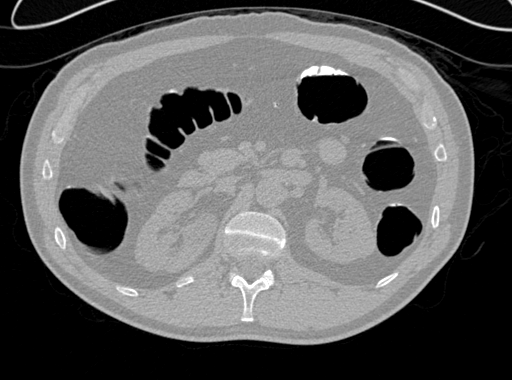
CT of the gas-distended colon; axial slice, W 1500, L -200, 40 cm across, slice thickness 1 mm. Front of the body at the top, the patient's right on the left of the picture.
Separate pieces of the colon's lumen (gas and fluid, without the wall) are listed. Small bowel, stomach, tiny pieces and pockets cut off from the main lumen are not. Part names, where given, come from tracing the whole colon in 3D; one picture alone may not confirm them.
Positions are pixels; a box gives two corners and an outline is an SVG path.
Position: prone (lying on the front), as the fluid layers on the front side.
Level: about 13 cm above the iliac crests. The open lumen of the colon shows in 8 places.
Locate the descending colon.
On the patient's left, x1=377 y1=203 x2=421 y2=255, 2.8 cm wide, gas only.
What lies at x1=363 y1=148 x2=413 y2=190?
Transverse colon, 3.2 cm wide, gas only.
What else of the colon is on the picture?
Ascending colon near the right colic (hepatic) flexure, on the patient's right, x1=59 y1=189 x2=126 y2=250, 3.7 cm wide, gas only.
Transverse colon near the right colic (hepatic) flexure, on the patient's right, x1=146 y1=154 x2=163 y2=168, 0.7 cm wide, no fluid.
Transverse colon near the right colic (hepatic) flexure, on the patient's right, x1=147 y1=139 x2=169 y2=158, 0.7 cm wide, no fluid.
Transverse colon, on the patient's right, outline M188 88L221 93L229 115L216 120L214 110L209 104L207 107L211 122L199 127L192 117L194 129L190 133L178 126L176 128L184 138L178 146L172 148L151 133V112L163 106L161 100L170 90L182 96Z, 2.4 cm wide, gas only.
Transverse colon, near the midline, x1=228 y1=93 x2=240 y2=113, 0.7 cm wide, filled with gas.
Transverse colon, on the patient's left, x1=298 y1=66 x2=366 y2=122, 3.9 cm wide, about 10% fluid, tagged bright, near 960 HU, up to 10 mm deep, fluid at x1=300 y1=66 x2=347 y2=78.